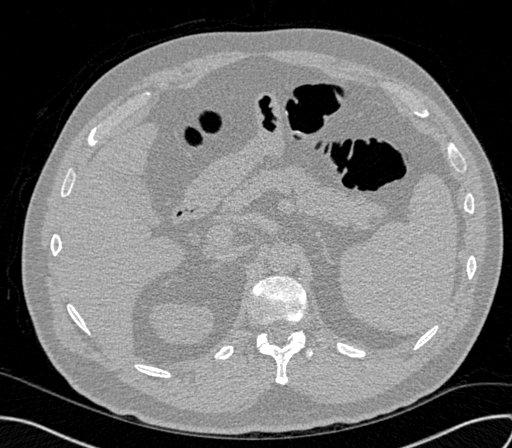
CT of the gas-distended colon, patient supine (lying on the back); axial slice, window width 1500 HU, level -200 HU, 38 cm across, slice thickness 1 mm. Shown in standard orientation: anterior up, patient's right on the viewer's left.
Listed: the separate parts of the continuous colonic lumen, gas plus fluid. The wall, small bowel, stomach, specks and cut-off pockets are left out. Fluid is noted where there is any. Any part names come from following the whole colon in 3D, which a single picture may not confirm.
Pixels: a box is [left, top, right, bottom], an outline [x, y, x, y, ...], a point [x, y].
Level: about 13 cm above the iliac crests. The open lumen of the colon shows in 4 places.
Right colic (hepatic) flexure, on the patient's right, at [185, 127, 201, 145]: 1.0 cm wide. Right colic (hepatic) flexure, on the patient's right, at [200, 112, 220, 132]: 1.4 cm wide. Transverse colon near the splenic flexure, on the patient's left, at [286, 84, 341, 133]: 2.4 cm wide. Descending colon running into the splenic flexure, on the patient's left, at [331, 138, 405, 190]: 3.3 cm wide.